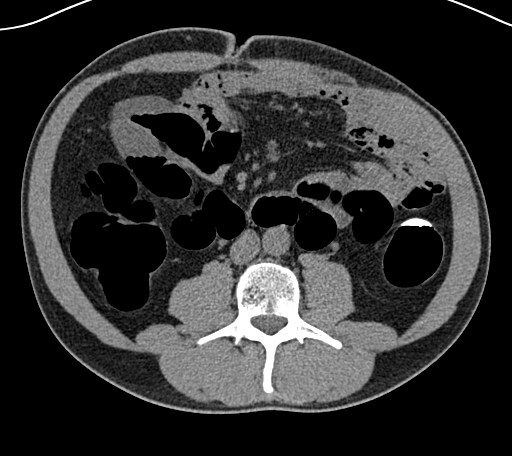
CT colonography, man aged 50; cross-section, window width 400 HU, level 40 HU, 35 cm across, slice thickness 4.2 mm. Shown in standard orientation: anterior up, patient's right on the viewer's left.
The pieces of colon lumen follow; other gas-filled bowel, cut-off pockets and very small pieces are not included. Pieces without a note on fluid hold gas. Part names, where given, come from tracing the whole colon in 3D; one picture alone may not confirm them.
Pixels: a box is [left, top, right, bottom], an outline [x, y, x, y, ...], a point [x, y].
Position: prone (lying on the front), as the fluid layers on the front side.
Height: about 4 cm above the iliac crests. 4 separate pieces of colon lumen.
1. Upper cecum or lowest ascending colon, on the patient's right: outline [113, 224, 125, 229, 155, 228, 163, 238, 164, 254, 160, 262, 146, 272, 146, 296, 136, 307, 122, 308, 112, 303, 106, 279, 101, 276, 101, 266, 84, 266, 72, 252, 74, 241, 103, 232]; 3.7 cm wide.
2. Cecum, on the patient's right: [75, 215, 103, 231]; 0.7 cm wide.
3. Cecum, on the patient's right: [129, 206, 149, 218]; 0.9 cm wide.
4. Descending colon, on the patient's left: [385, 219, 441, 284]; 3.5 cm wide; about 5% fluid, contrast-tagged, about 940 HU, up to 7 mm deep, fluid at [403, 219, 430, 228].